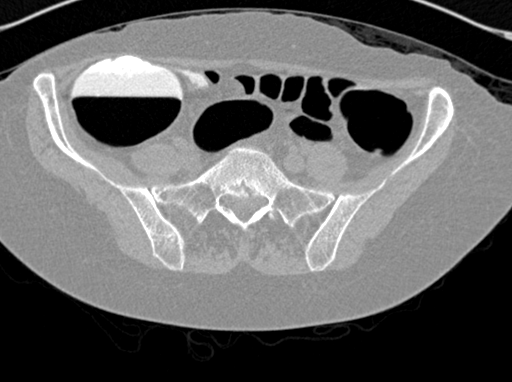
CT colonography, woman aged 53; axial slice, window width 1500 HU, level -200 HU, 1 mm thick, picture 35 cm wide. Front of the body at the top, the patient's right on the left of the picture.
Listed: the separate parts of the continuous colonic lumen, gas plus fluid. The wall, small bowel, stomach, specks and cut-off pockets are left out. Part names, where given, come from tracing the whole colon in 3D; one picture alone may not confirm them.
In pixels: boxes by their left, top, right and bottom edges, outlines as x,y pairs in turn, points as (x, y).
Position: prone, as the fluid layers on the anterior side.
Level: about 4 cm below the iliac crests. Colon lumen: 3 pieces.
| Part | Side | Place | Width | Content |
| --- | --- | --- | --- | --- |
| cecum | on the patient's right | (l=72, t=63, r=181, b=145) | 5.7 cm | fluid fills about 45%, tagged bright, near 450 HU, up to 26 mm deep, fluid at (l=72, t=63, r=181, b=100) |
| sigmoid colon | near the midline | (l=194, t=101, r=271, b=150) | 2.9 cm | gas-filled, no fluid |
| junction of the sigmoid and descending colon | on the patient's left | (l=340, t=91, r=411, b=153) | 3.8 cm | gas-filled, no fluid |
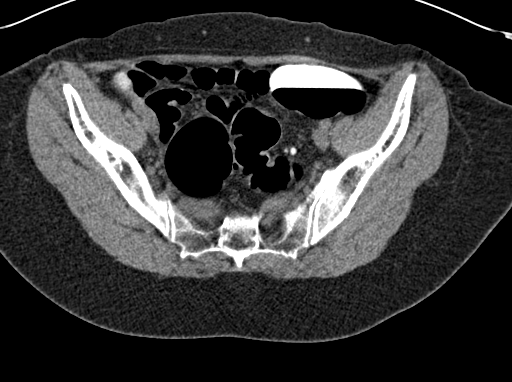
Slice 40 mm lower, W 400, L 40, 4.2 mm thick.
Colon lumen: 3 pieces.
| Part | Side | Place | Width | Content |
| --- | --- | --- | --- | --- |
| sigmoid colon near the rectum | - | (l=167, t=120, r=230, b=192) | 3.8 cm | no fluid |
| sigmoid colon | near the midline | outline (244,110,253,110,277,124,279,132,276,140,267,147,260,148,257,157,266,158,263,166,269,170,280,163,286,172,284,184,267,188,257,182,253,185,257,170,247,171,247,165,238,160,239,148,236,142,243,139,245,134,241,130,234,130,233,125) | 2.1 cm | no fluid |
| sigmoid colon | on the patient's left | (l=272, t=65, r=361, b=116) | 3.4 cm | fluid fills about 50%, tagged (540 HU), up to 19 mm deep, fluid at (l=272, t=65, r=361, b=92) |
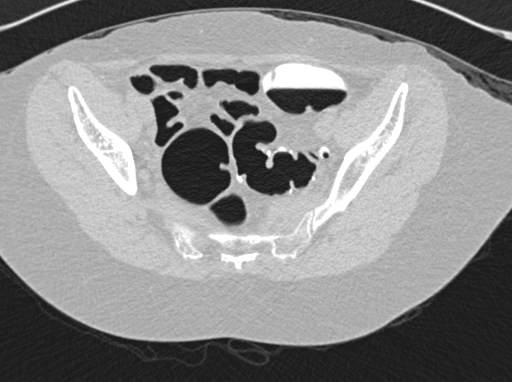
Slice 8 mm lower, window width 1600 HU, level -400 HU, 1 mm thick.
The open lumen of the colon shows in 4 places.
| Part | Side | Place | Width | Content |
| --- | --- | --- | --- | --- |
| rectosigmoid region | - | (l=162, t=129, r=229, b=203) | 3.9 cm | gas-filled, no fluid |
| rectosigmoid region | near the midline | (l=211, t=196, r=244, b=222) | 1.7 cm | gas-filled, no fluid |
| sigmoid colon | near the midline | outline (247,122,267,122,274,128,275,135,271,141,261,140,254,144,255,149,266,156,264,165,267,169,273,167,274,156,280,147,289,150,294,161,300,153,314,165,305,185,296,187,291,178,287,189,270,194,248,184,247,174,238,172,233,150,234,137) | 1.7 cm | a little fluid, contrast-tagged, about 390 HU, up to 5 mm deep, fluid at (l=277, t=147, r=290, b=153) |
| sigmoid colon | on the patient's left | (l=264, t=64, r=346, b=112) | 3.2 cm | fluid fills about 60%, contrast-tagged, about 530 HU, up to 20 mm deep, fluid at (l=264, t=64, r=346, b=92) |